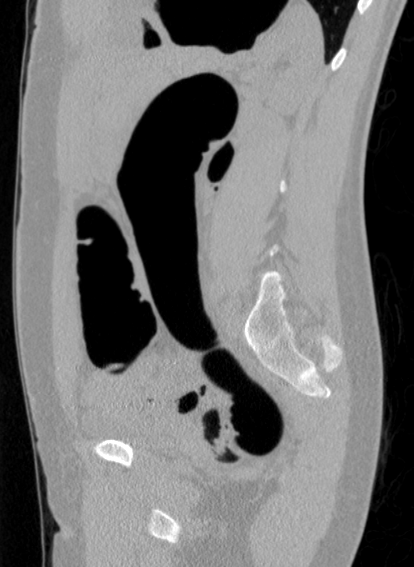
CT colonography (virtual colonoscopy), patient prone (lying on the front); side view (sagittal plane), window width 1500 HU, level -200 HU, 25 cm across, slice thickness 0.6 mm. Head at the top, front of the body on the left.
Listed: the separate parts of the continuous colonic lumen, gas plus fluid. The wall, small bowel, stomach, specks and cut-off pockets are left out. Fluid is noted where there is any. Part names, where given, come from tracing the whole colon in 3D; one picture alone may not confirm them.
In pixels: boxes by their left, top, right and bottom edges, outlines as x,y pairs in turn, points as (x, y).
The plane lies 5 cm left of the midline. Colon lumen: 3 pieces.
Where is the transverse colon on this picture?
(l=77, t=207, r=155, b=366), 3.9 cm wide.
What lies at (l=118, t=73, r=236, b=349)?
Sigmoid colon near the rectum, 4.5 cm wide.
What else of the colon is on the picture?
Rectum near the sigmoid colon, outline (217,350,226,352,246,379,265,392,276,407,281,429,278,441,265,453,251,453,237,441,240,432,234,427,231,410,235,403,234,394,218,385,205,370,205,356), 2.7 cm wide.